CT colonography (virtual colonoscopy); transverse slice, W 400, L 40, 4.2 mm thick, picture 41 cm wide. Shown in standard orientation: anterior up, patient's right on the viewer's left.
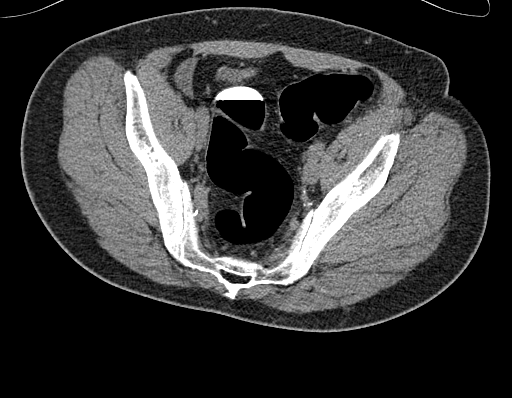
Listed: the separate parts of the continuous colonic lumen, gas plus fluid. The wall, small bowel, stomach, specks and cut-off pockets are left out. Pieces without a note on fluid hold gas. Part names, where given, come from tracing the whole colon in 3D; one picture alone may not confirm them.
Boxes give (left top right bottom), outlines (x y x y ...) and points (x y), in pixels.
Patient prone (face down): fluid settles along the anterior wall.
Height: about 9 cm below the top of the iliac crests. Colon lumen: 3 pieces.
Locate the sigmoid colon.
Sigmoid colon near the rectum, near the midline, outline (219 118 243 137 245 143 240 152 251 151 270 159 281 167 290 183 291 197 284 215 271 230 256 237 230 238 218 223 221 214 230 212 245 232 245 201 253 193 250 188 239 192 224 187 210 176 207 156 214 122), 3.2 cm wide; near the midline, (219 86 263 126), 2.7 cm wide, fluid fills about 40%, contrast-tagged, about 990 HU, up to 13 mm deep, fluid at (219 86 261 101); on the patient's left, outline (317 75 360 77 368 84 367 93 357 98 337 121 326 121 313 110 310 120 316 130 307 138 300 139 285 131 287 121 281 111 280 99 288 87), 3.4 cm wide.